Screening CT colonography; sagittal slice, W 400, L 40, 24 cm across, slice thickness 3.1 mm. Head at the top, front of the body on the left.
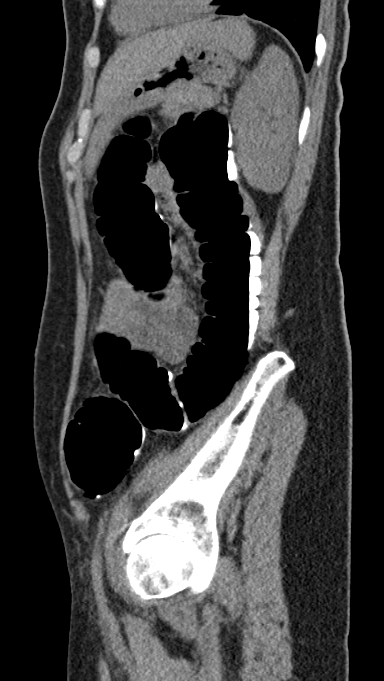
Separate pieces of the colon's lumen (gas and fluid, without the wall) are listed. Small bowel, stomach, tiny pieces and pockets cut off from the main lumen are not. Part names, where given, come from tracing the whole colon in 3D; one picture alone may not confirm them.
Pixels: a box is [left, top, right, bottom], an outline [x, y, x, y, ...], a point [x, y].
Patient supine: fluid settles along the back wall.
The plane lies 7 cm left of the midline. The open lumen of the colon shows in 5 places.
1. Colonic loop: [65, 398, 140, 491]; 3.8 cm wide; gas-filled; some tagged residue lies along the wall.
2. Colonic loop: outline [122, 136, 147, 145, 149, 155, 142, 161, 142, 179, 135, 182, 150, 192, 153, 213, 167, 231, 165, 266, 169, 274, 155, 288, 140, 286, 129, 278, 106, 243, 108, 235, 98, 227, 103, 217, 97, 212, 95, 200, 100, 173, 109, 150]; 3.6 cm wide; no fluid.
3. Colonic loop: outline [103, 337, 120, 339, 127, 345, 126, 351, 115, 362, 117, 367, 132, 352, 137, 352, 153, 359, 155, 370, 162, 368, 166, 372, 164, 384, 180, 414, 178, 428, 148, 426, 130, 401, 112, 388, 97, 352]; 2.6 cm wide; gas-filled; some tagged residue lies along the wall.
4. Colonic loop: [126, 121, 147, 135]; 0.8 cm wide; filled with gas.
5. Colonic loop: outline [204, 113, 230, 123, 235, 178, 227, 182, 239, 184, 235, 216, 250, 221, 240, 234, 257, 237, 259, 249, 252, 256, 259, 258, 260, 269, 256, 325, 241, 369, 220, 399, 191, 419, 177, 381, 189, 358, 197, 356, 194, 346, 208, 345, 202, 323, 219, 317, 209, 312, 213, 298, 203, 291, 215, 280, 205, 277, 205, 267, 215, 261, 202, 256, 210, 240, 198, 238, 199, 228, 179, 203, 193, 191, 176, 190, 161, 145, 183, 118, 194, 123]; 4.0 cm wide; fluid fills about 10%, contrast-tagged, about 820 HU, up to 10 mm deep, fluid at [224, 122, 235, 181] and [245, 232, 260, 348].